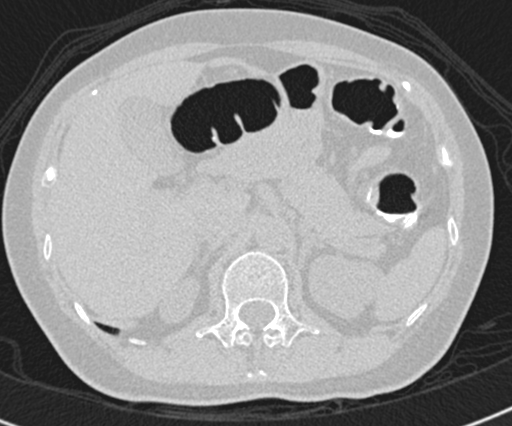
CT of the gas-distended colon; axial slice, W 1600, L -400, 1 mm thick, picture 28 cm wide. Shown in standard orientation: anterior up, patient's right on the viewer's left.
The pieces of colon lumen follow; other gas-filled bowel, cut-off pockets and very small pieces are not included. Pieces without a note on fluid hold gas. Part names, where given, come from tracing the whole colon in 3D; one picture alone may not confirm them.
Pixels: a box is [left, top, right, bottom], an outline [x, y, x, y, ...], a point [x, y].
Position: supine (lying on the back), as the fluid layers on the back side.
The slice lies about 12 cm above the top of the iliac crests. The open lumen of the colon shows in 3 places.
1. Transverse colon running into the hepatic flexure, near the midline: outline [246, 79, 262, 80, 276, 91, 279, 100, 278, 104, 271, 100, 275, 116, 270, 123, 247, 131, 239, 114, 234, 112, 233, 119, 241, 131, 236, 139, 222, 142, 211, 126, 210, 139, 214, 143, 211, 147, 193, 151, 178, 141, 171, 122, 185, 99, 218, 84]; 2.2 cm wide.
2. Splenic flexure running into the transverse colon, on the patient's left: outline [375, 79, 379, 81, 377, 87, 381, 92, 385, 92, 388, 86, 392, 88, 391, 101, 396, 110, 381, 129, 388, 126, 392, 130, 399, 121, 402, 121, 402, 134, 399, 136, 373, 133, 372, 120, 358, 123, 333, 106, 333, 94, 337, 84]; 2.2 cm wide; fluid fills about 10%, tagged bright, near 840 HU, up to 7 mm deep, fluid at [371, 126, 402, 137].
3. Descending colon, on the patient's left: [376, 174, 417, 227]; 1.7 cm wide; about 25% fluid, tagged (670 HU), fluid at [376, 208, 417, 227].